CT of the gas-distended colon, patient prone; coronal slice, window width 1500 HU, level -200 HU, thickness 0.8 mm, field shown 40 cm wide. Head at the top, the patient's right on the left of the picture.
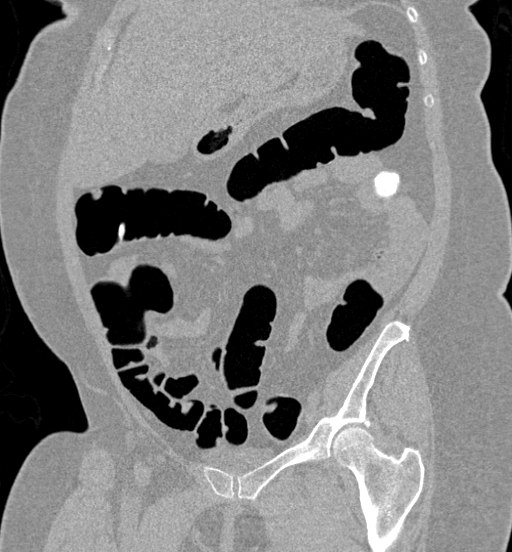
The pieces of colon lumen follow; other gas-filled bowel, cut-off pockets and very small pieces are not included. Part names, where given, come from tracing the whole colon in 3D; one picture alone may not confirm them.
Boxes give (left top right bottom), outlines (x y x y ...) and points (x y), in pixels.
The open lumen of the colon shows in 8 places.
| Part | Side | Place | Width | Content |
| --- | --- | --- | --- | --- |
| transverse colon | on the patient's right | outline (111 185 119 187 123 195 135 189 144 194 153 188 168 194 175 190 202 194 203 206 212 202 217 212 226 214 230 227 216 239 170 231 166 236 158 232 153 237 143 235 129 240 124 239 126 224 121 221 116 240 107 251 87 254 77 241 76 205 86 194 93 201 100 199 102 188) | 3.3 cm | gas, with bright residue at its wall |
| cecum | on the patient's right | outline (141 266 158 268 165 275 172 292 171 306 164 312 146 308 142 314 145 325 142 339 134 343 113 344 106 336 108 329 104 327 91 291 98 284 113 284 127 289 133 270) | 3.3 cm | a trace of fluid |
| sigmoid colon | near the midline | outline (258 286 270 290 275 299 274 315 268 322 268 336 252 343 264 347 257 368 258 381 256 384 230 388 224 368 226 347 244 305 245 295) | 2.7 cm | no fluid |
| splenic flexure running into the transverse colon | on the patient's left | outline (370 41 402 59 408 70 408 80 395 84 408 90 400 136 381 149 360 150 354 155 340 155 332 144 329 150 333 158 327 162 317 161 315 167 272 180 249 198 238 200 230 195 227 185 235 165 249 154 258 161 258 148 273 138 278 138 287 151 289 146 283 133 297 123 333 108 371 120 377 118 370 107 360 106 352 86 354 72 362 67 356 49) | 3.4 cm | gas only |
| sigmoid colon | near the midline | (235 391 256 408) | 1.1 cm | no fluid |
| sigmoid colon | near the midline | (263 397 300 438) | 2.1 cm | gas only |
| junction of the sigmoid and descending colon | on the patient's left | outline (356 281 367 283 380 296 382 303 358 337 344 349 337 350 330 345 327 331 334 310 338 305 343 306 348 302 344 299 344 295 349 285) | 2.6 cm | gas-filled, no fluid |
| descending colon | on the patient's left | (374 172 399 198) | 1.6 cm | filled with fluid, tagged (920 HU) |